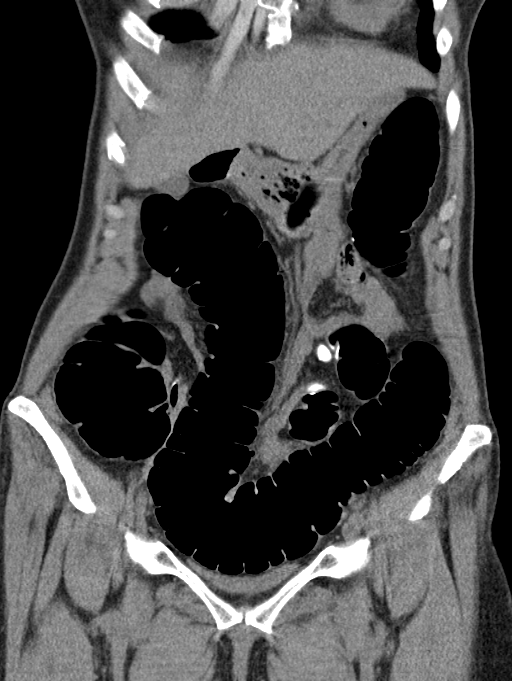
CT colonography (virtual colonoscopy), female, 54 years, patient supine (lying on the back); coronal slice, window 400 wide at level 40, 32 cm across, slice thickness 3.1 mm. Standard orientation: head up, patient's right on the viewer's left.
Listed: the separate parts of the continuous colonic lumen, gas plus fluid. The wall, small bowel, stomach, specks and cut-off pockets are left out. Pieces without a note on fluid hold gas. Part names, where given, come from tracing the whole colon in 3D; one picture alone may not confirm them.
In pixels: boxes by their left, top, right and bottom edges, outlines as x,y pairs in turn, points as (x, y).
The open lumen of the colon shows in 7 places.
1. Colon, on the patient's right: (l=56, t=342, r=168, b=457); 4.4 cm wide.
2. Colon, on the patient's right: outline (127,323,142,323,154,329,163,346,162,356,159,361,151,360,139,348,125,341,93,338,91,336,91,333,96,328); 1.5 cm wide.
3. Colon, across the midline: outline (201,189,228,198,222,218,234,205,252,215,261,235,255,248,269,246,282,297,278,351,257,361,271,366,269,392,255,400,257,406,236,403,255,415,254,423,246,423,254,434,247,443,229,443,253,453,240,471,226,468,237,479,225,490,225,503,233,503,247,484,257,497,258,483,267,477,278,490,274,475,283,464,292,467,290,458,299,451,313,460,312,450,324,444,333,451,331,438,344,424,363,440,355,416,371,402,383,408,380,397,389,384,398,386,391,375,407,360,408,346,430,346,444,366,447,408,439,412,443,422,432,444,426,448,417,441,421,453,408,450,413,461,396,459,401,470,379,471,372,482,363,476,362,487,349,489,344,501,336,499,337,519,328,530,309,523,316,536,310,548,288,557,280,546,280,561,267,558,267,566,257,571,246,570,244,559,240,571,223,571,218,561,214,567,199,561,197,546,190,553,180,549,167,535,171,527,160,522,156,511,163,506,149,485,153,468,163,469,155,462,161,451,187,454,168,441,183,435,175,427,187,407,200,411,191,404,192,393,200,375,211,378,207,362,217,357,208,329,217,332,220,324,204,316,207,305,191,292,202,284,200,278,180,284,173,280,180,264,170,274,151,264,146,241,166,233,171,222,146,234,143,209,152,197,167,196,178,204); 4.7 cm wide.
4. Colon, on the patient's left: (l=291, t=392, r=336, b=439); 1.7 cm wide; a trace of fluid.
5. Colon, on the patient's left: (l=318, t=346, r=330, b=360); 0.7 cm wide; fluid-filled, almost no gas, tagged (830 HU).
6. Colon, on the patient's left: (l=339, t=328, r=388, b=397); 2.1 cm wide.
7. Colon, on the patient's left: outline (413,100,428,102,434,114,436,162,421,209,408,226,395,232,407,237,406,247,397,253,403,257,382,265,356,242,350,217,358,184,361,180,371,181,364,177,363,166,371,156,376,137,383,136,392,115); 4.0 cm wide.